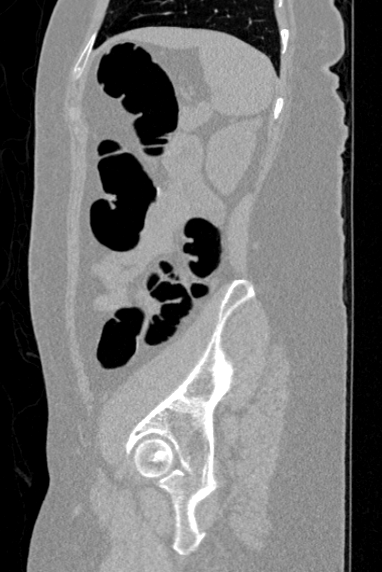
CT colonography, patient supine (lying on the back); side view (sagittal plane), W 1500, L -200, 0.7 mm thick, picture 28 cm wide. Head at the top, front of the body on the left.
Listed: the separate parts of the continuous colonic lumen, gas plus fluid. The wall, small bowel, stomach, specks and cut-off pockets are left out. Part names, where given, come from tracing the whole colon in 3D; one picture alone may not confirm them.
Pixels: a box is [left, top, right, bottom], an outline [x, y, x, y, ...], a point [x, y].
The plane lies 8 cm left of the midline. The open lumen of the colon shows in 6 places.
Transverse colon at [91, 153, 155, 250]: 3.0 cm wide, filled with gas. Sigmoid-descending junction at [97, 308, 143, 367]: 2.6 cm wide, no fluid. Descending colon running into the splenic flexure at outline [125, 43, 132, 43, 133, 50, 142, 48, 172, 86, 177, 104, 176, 126, 155, 138, 165, 139, 163, 143, 144, 144, 134, 125, 143, 113, 127, 110, 122, 102, 126, 95, 111, 96, 105, 91, 105, 84, 98, 80, 102, 57, 114, 46]: 3.4 cm wide, gas-filled, no fluid. Transverse colon at [98, 140, 119, 154]: 1.0 cm wide, gas-filled, no fluid. Descending colon at [145, 148, 161, 154]: 0.6 cm wide, gas-filled, no fluid. Descending colon at [184, 219, 221, 277]: 1.9 cm wide, filled with gas.